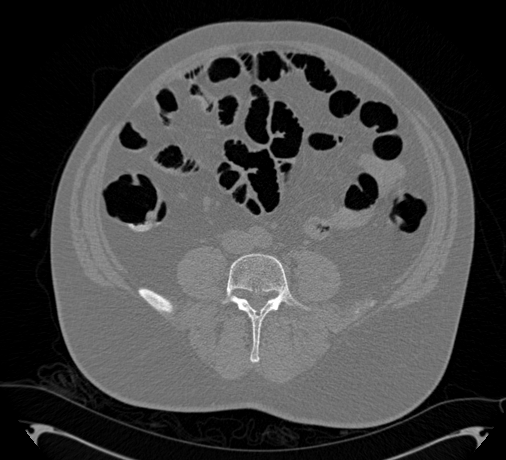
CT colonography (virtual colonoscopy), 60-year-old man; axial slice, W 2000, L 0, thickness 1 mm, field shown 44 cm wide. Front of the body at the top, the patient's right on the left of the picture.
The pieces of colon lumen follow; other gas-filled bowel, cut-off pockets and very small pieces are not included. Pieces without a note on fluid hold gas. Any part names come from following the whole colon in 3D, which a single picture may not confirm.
Boxes give (left top right bottom), outlines (x y x y ...) and points (x y), in pixels.
Patient supine (lying on the back): fluid settles along the posterior wall.
The slice lies at the top of the iliac crests. 3 separate pieces of colon lumen.
Ascending colon, on the patient's right, at (103 175 156 231): 3.1 cm wide, 10% of it is fluid, tagged (340 HU), up to 9 mm deep, fluid at (125 221 148 231). Ascending colon, on the patient's right, at (158 203 165 220): 0.5 cm wide. Descending colon, on the patient's left, at outline (405 194 410 195 414 199 421 200 425 206 425 211 419 219 418 225 412 231 401 229 400 227 405 223 405 220 401 216 397 213 391 215 394 206 407 198): 2.0 cm wide.
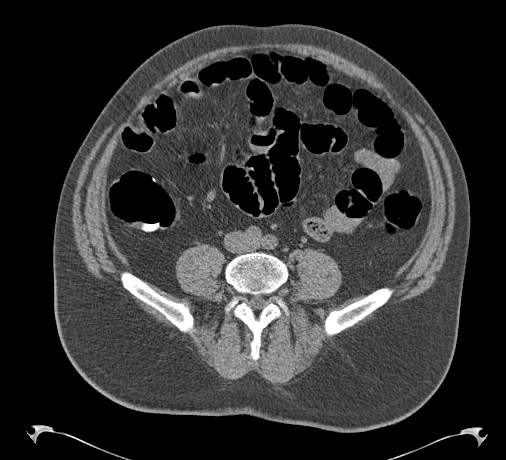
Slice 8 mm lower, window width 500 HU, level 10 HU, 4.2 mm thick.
Colon lumen: 2 pieces.
Ascending colon, on the patient's right, at outline (130 172 137 172 142 181 147 183 152 181 162 191 163 196 170 200 173 217 169 224 162 224 163 201 156 218 160 227 152 231 146 231 139 224 114 213 111 189 121 183 122 177): 3.6 cm wide, 10% of it is fluid, tagged (370 HU), up to 11 mm deep, fluid at (132 219 160 231). Sigmoid-descending junction, on the patient's left, at outline (404 192 409 197 417 199 419 203 419 209 415 215 413 223 410 226 404 226 405 218 394 211 391 210 389 212 392 216 393 221 391 221 386 214 389 198 393 196 396 199 400 197): 1.8 cm wide.
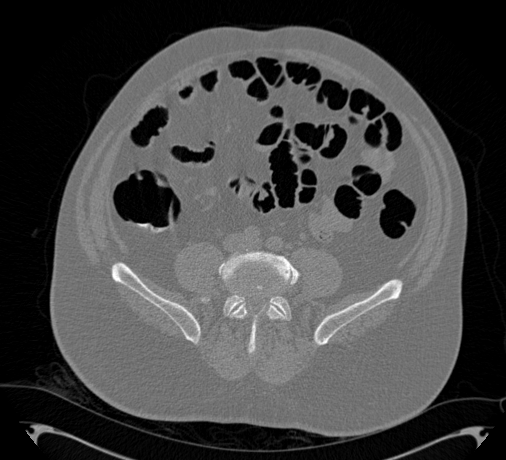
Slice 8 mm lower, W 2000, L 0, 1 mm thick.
The open lumen of the colon shows in 2 places.
Ascending colon, on the patient's right, at outline (144 170 151 173 159 188 169 188 179 203 175 217 174 200 170 200 165 217 167 224 160 231 138 226 130 218 124 219 114 202 117 186 127 181 132 174 138 181 142 180 144 177 141 171): 3.6 cm wide, fluid fills about 5%, tagged bright, near 350 HU, fluid at (136 222 164 231). Sigmoid-descending junction, on the patient's left, at (380 190 414 237): 2.2 cm wide.